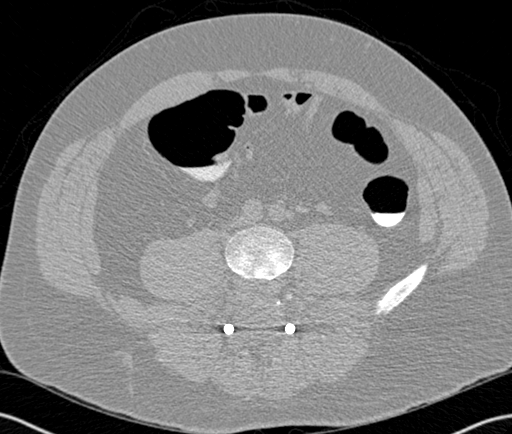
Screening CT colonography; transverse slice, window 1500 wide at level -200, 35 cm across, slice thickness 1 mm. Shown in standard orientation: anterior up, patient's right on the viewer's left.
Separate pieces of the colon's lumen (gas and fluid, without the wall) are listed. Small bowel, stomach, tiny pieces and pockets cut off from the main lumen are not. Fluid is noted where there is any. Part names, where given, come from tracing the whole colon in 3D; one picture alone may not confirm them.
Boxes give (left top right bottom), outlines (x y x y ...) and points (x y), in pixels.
Position: supine (lying on the back), as the fluid layers on the posterior side.
The slice lies at the iliac crests. Colon lumen: 3 pieces.
1. Cecum, on the patient's right: outline (214 90 237 93 243 100 244 112 239 125 226 126 234 133 230 144 210 158 214 165 224 165 223 173 205 182 162 155 153 145 148 127 162 111); 4.3 cm wide; about 10% fluid, tagged bright, near 340 HU, up to 14 mm deep, fluid at (179 163 224 182).
2. Junction of the sigmoid and descending colon, on the patient's left: outline (346 111 361 118 366 128 372 127 379 133 387 149 386 157 382 161 373 162 366 159 356 150 353 143 340 140 334 136 332 129 334 122 339 114); 1.9 cm wide.
3. Junction of the sigmoid and descending colon, on the patient's left: (363 176 407 226); 2.7 cm wide; fluid fills about 20%, tagged (1030 HU), up to 11 mm deep, fluid at (373 211 403 226).